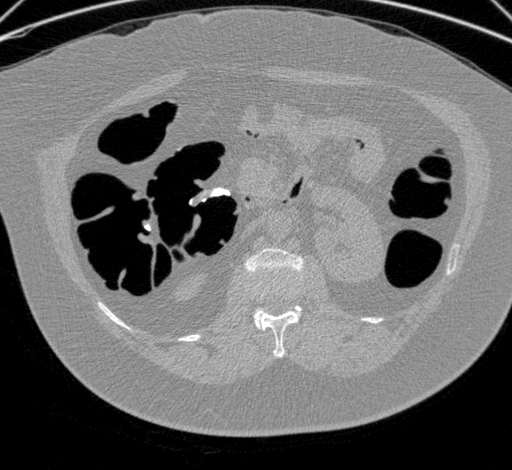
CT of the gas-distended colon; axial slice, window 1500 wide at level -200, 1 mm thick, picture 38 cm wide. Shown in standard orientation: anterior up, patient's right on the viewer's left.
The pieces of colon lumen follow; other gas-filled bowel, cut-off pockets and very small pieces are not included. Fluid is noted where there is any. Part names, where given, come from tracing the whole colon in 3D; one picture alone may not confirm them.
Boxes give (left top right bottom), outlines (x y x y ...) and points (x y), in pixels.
Patient prone (lying on the front): fluid settles along the anterior wall.
Level: about 10 cm above the iliac crests. The open lumen of the colon shows in 7 places.
Right colic (hepatic) flexure running into the upper cecum or lowest ascending colon, on the patient's right, at (72 174 151 295): 3.6 cm wide, gas, with bright residue at its wall. Transverse colon, on the patient's right, at outline (164 102 173 104 175 111 164 127 162 139 150 154 142 159 122 162 101 151 99 138 109 125 138 114 148 118 149 111): 3.2 cm wide. Transverse colon, on the patient's right, at outline (208 142 220 144 222 154 216 157 219 162 210 175 192 180 201 189 187 204 196 207 212 190 228 190 235 203 231 214 236 219 231 235 227 241 219 239 221 246 215 252 197 250 191 254 185 246 200 227 200 214 193 213 189 230 178 243 169 245 160 235 159 216 153 206 155 197 149 196 147 189 149 181 158 178 155 172 162 162 187 146): 2.8 cm wide, a little fluid, tagged bright, near 1120 HU, fluid at (202 188 230 202). Right colic (hepatic) flexure, on the patient's right, at (154 244 170 285): 1.1 cm wide. Descending colon, on the patient's left, at (385 231 441 286): 3.6 cm wide. Transverse colon, on the patient's left, at (390 169 449 217): 2.6 cm wide. Transverse colon, on the patient's left, at (420 157 450 178): 1.4 cm wide.
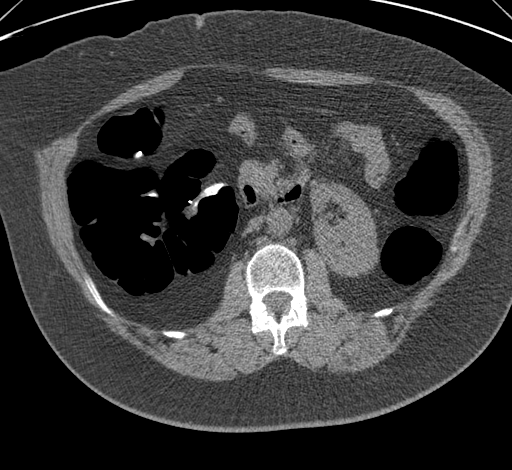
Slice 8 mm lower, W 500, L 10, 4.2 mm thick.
The open lumen of the colon shows in 6 places.
Right colic (hepatic) flexure running into the upper cecum or lowest ascending colon, on the patient's right, at outline (87 164 122 174 146 171 155 180 153 186 137 196 156 200 159 213 149 223 158 233 143 230 137 237 150 248 157 242 162 245 172 276 161 288 147 290 148 273 144 272 140 277 141 292 130 292 120 283 119 276 112 277 99 266 82 230 96 225 100 216 78 222 69 192 79 182 70 182 71 176): 3.5 cm wide. Transverse colon, on the patient's right, at (99 110 159 153): 2.2 cm wide. Transverse colon, on the patient's right, at outline (194 151 207 152 211 155 213 163 200 176 181 174 183 178 199 182 197 192 187 199 187 203 183 204 179 210 169 215 161 194 162 182 177 161): 2.1 cm wide. Transverse colon near the right colic (hepatic) flexure, on the patient's right, at outline (217 184 223 184 232 192 236 207 233 227 225 231 226 239 218 250 209 245 204 248 211 256 206 266 195 270 188 266 180 270 165 241 165 233 171 233 188 249 189 243 173 226 182 221 190 223 196 218 203 192): 2.7 cm wide, fluid fills about 5%, tagged (290 HU), up to 12 mm deep, fluid at (201 184 224 200). Descending colon, on the patient's left, at (382 228 440 281): 3.0 cm wide. Transverse colon, on the patient's left, at (396 142 456 213): 3.5 cm wide.
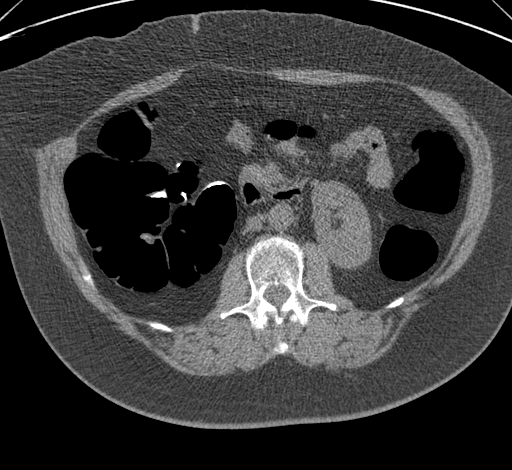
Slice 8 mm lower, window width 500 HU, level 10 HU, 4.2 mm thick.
The open lumen of the colon shows in 8 places.
Right colic (hepatic) flexure running into the upper cecum or lowest ascending colon, on the patient's right, at (65 160 167 290): 5.0 cm wide, gas, with bright residue at its wall. Transverse colon, on the patient's right, at (99 114 149 160): 2.9 cm wide. Transverse colon near the right colic (hepatic) flexure, on the patient's right, at outline (216 181 223 182 231 191 235 209 231 229 224 241 215 238 211 241 219 250 213 265 202 272 194 262 191 269 196 277 180 283 172 276 164 235 170 226 184 237 187 235 187 229 174 222 176 212 182 208 187 211 188 205 193 209 208 185): 3.0 cm wide, a little fluid, tagged (530 HU), up to 6 mm deep, fluid at (208 181 224 188). Transverse colon, on the patient's right, at (168 174 195 200): 1.2 cm wide, gas, with bright residue at its wall. Transverse colon, on the patient's right, at (180 163 194 172): 0.6 cm wide. Transverse colon, near the midline, at (271 122 295 137): 1.0 cm wide. Descending colon, on the patient's left, at (381 227 433 278): 3.3 cm wide. Transverse colon, on the patient's left, at outline (438 133 452 141 462 163 461 168 453 172 458 176 453 205 445 211 408 205 399 200 395 193 408 174 421 164 426 155 420 153 422 148): 3.5 cm wide.